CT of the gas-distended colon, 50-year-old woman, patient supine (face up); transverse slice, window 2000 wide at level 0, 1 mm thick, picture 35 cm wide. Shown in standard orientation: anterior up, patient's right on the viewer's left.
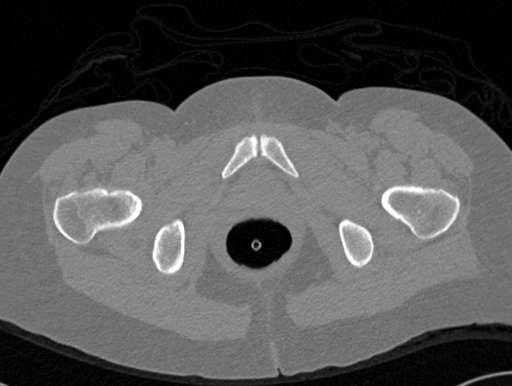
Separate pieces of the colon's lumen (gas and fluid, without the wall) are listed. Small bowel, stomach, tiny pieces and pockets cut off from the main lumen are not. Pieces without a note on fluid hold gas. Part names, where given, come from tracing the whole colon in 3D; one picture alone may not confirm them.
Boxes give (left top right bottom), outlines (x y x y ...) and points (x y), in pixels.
The slice lies about 17 cm below the top of the iliac crests. The open lumen of the colon shows in one place.
1. Rectum, near the midline: (227 220 291 267); 3.1 cm wide.